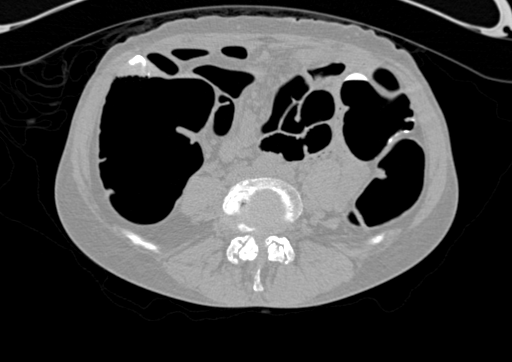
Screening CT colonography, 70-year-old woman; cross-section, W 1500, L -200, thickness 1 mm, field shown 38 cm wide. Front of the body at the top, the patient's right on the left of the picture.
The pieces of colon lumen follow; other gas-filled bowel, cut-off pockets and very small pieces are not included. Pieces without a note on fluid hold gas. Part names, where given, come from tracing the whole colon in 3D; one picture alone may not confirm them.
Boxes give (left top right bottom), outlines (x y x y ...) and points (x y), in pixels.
Position: prone (lying on the front), as the fluid layers on the anterior side.
Level: at the top of the iliac crests. Colon lumen: 5 pieces.
| Part | Side | Place | Width | Content |
| --- | --- | --- | --- | --- |
| cecum near the ascending colon | on the patient's right | (99 56 213 223) | 6.2 cm | 5% of it is fluid, about 180 HU, up to 17 mm deep, fluid at (119 56 165 78) and (181 74 190 78) |
| transverse colon | on the patient's right | (214 96 233 134) | 1.3 cm | gas |
| transverse colon | on the patient's left | outline (353 74 363 76 362 80 388 101 403 94 412 111 412 115 403 118 404 122 412 122 412 127 399 128 387 138 380 151 367 160 351 151 343 132 344 117 350 106 343 102 341 89 349 80 347 77) | 3.6 cm | a little fluid, tagged bright, near 1000 HU, up to 5 mm deep, fluid at (347 74 364 80) |
| descending colon near the sigmoid colon | on the patient's left | outline (405 139 413 141 423 153 419 194 398 215 381 223 367 225 356 202 374 179 387 177 386 171 378 165 398 142) | 3.0 cm | gas |
| junction of the sigmoid and descending colon | on the patient's left | (374 69 398 89) | 1.1 cm | gas |